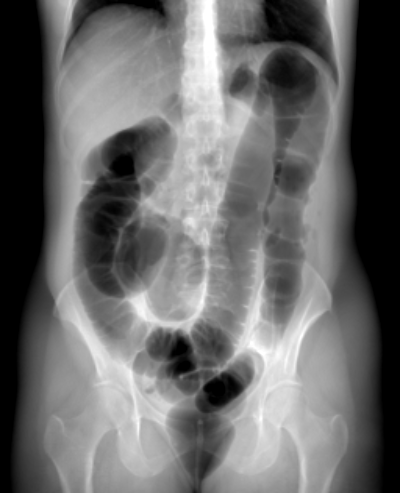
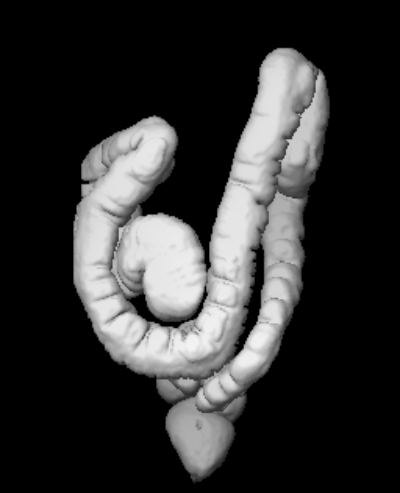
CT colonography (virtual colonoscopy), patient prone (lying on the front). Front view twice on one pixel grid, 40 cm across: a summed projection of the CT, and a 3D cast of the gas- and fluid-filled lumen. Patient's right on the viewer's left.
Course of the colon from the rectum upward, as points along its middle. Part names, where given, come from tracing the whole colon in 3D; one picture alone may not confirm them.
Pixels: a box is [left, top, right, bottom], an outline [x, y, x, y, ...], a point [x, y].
Rectum: [203, 473] to [213, 439] to [210, 413] to [225, 401].
Rectosigmoid region: [225, 401] to [199, 388] to [169, 380].
Sigmoid colon: [169, 380] to [193, 352] to [221, 348] to [202, 325] to [174, 347] to [161, 341] to [185, 364] to [185, 383] to [211, 378] to [245, 375] to [238, 375] to [209, 400] to [223, 392] to [243, 371] to [266, 339] to [272, 329].
Sigmoid-descending junction: [272, 329] to [281, 297] to [284, 274] to [285, 255].
Descending colon: [285, 255] to [284, 218] to [291, 184] to [297, 165] to [305, 129] to [303, 92].
Left colic (splenic) flexure: [303, 92] to [286, 69] to [280, 92] to [277, 102].
Transverse colon: [277, 102] to [265, 138] to [254, 177] to [240, 210] to [231, 247] to [229, 287] to [222, 326] to [199, 357] to [160, 356] to [126, 339] to [104, 306] to [91, 270] to [98, 231] to [113, 196] to [143, 172] to [158, 143] to [140, 146].
Right colic (hepatic) flexure: [140, 146] to [120, 150] to [109, 178].
Ascending colon: [109, 178] to [111, 217] to [97, 246] to [118, 271] to [140, 254].
Upper cecum or lowest ascending colon: [140, 254] to [169, 245].
Cecum: [169, 245] to [179, 281] to [176, 290].
Length along the centre, lowest rectum to cecum: 211 cm. It holds 2,730 mL of gas and 100 mL of fluid. Most fluid lies in the cecum (30 mL). The lumen is widest in the cecum (4.9 cm). Above the iliac crests, the splenic flexure rises 19 cm and the hepatic flexure 10 cm. The transverse colon reaches down to 10 cm below the iliac crests.